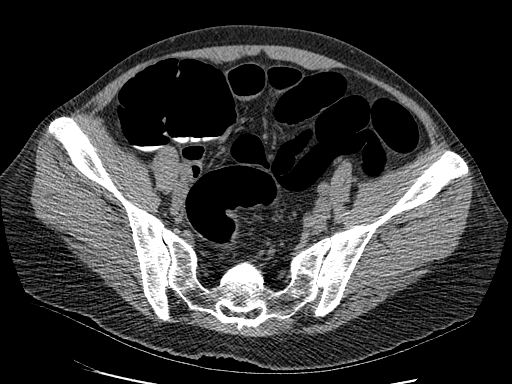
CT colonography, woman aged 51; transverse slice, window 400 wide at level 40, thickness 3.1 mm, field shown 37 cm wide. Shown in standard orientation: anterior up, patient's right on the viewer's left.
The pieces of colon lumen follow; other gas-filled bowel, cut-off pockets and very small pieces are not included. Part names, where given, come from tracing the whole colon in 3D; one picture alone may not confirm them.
In pixels: boxes by their left, top, right and bottom edges, outlines as x,y pairs in turn, points as (x, y).
The fluid lies against the back wall of the bowel, so the patient is supine.
The slice lies about 6 cm below the iliac crests. The open lumen of the colon shows in 3 places.
| Part | Side | Place | Width | Content |
| --- | --- | --- | --- | --- |
| cecum near the ascending colon | on the patient's right | (l=120, t=60, r=234, b=150) | 4.8 cm | about 5% fluid, tagged bright, near 300 HU, up to 6 mm deep, fluid at (l=174, t=134, r=213, b=141) and (l=134, t=143, r=160, b=150) |
| sigmoid colon | near the midline | outline (229,167,261,172,270,178,274,191,268,202,261,200,249,205,226,206,223,213,232,228,225,238,212,238,191,221,187,198,205,175) | 2.8 cm | filled with gas |
| sigmoid colon | on the patient's left | (l=374, t=101, r=416, b=150) | 2.5 cm | filled with gas |